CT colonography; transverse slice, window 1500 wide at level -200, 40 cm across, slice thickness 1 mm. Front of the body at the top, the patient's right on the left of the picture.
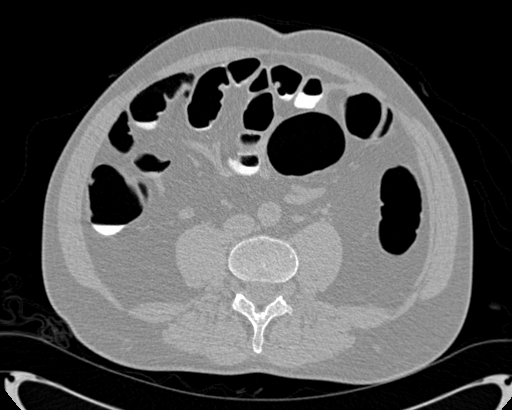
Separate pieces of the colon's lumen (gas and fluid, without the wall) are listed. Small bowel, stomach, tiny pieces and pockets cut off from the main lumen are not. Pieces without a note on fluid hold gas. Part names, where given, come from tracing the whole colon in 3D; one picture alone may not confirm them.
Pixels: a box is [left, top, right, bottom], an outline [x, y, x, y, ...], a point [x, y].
Position: supine (face up), as the fluid layers on the posterior side.
Height: about 2 cm above the iliac crests. The open lumen of the colon shows in 5 places.
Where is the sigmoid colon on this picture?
On the patient's left, [268, 112, 344, 174], 4.5 cm wide; on the patient's left, [346, 93, 380, 138], 2.7 cm wide; on the patient's left, [381, 110, 391, 135], 0.4 cm wide.
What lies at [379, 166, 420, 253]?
Descending colon, 2.9 cm wide.
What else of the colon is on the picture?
Ascending colon, on the patient's right, [89, 165, 141, 234], 3.4 cm wide, about 10% fluid, contrast-tagged, about 720 HU, up to 9 mm deep, fluid at [93, 223, 124, 234].